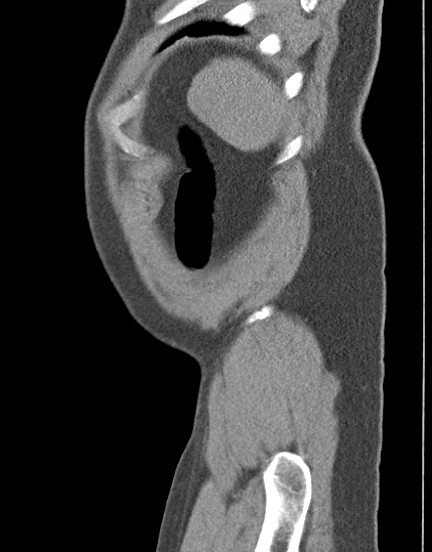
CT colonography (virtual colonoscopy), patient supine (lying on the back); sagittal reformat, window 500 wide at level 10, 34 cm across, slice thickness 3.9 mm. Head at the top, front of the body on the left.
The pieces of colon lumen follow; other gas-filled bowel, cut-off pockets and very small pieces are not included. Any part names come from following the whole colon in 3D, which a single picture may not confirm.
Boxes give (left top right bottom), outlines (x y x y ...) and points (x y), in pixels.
The plane lies 14 cm left of the midline. One piece of colon lumen.
1. Descending colon: (177 164 211 262); 2.5 cm wide; no fluid.